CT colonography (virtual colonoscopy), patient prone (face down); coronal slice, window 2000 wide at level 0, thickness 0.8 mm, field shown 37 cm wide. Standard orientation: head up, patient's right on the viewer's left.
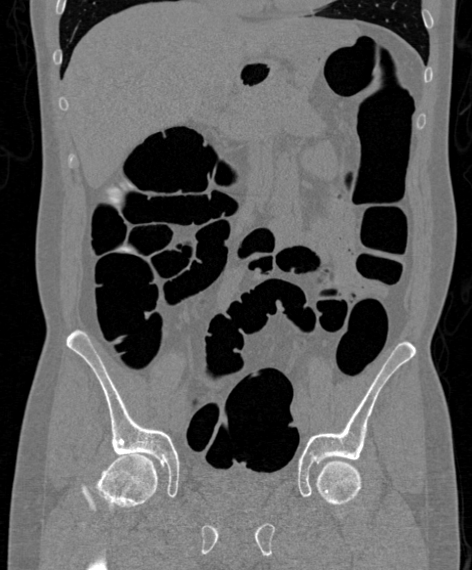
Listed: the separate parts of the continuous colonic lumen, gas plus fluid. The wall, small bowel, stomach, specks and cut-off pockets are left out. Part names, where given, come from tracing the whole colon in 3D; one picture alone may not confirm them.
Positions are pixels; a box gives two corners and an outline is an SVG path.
11 separate pieces of colon lumen.
Colonic loop, on the patient's right, at x1=95 y1=253 x2=161 y2=367: 3.9 cm wide, gas, with bright residue at its wall. Colonic loop, on the patient's right, at x1=124 y1=127 x2=217 y2=191: 4.3 cm wide, filled with gas. Colonic loop, on the patient's right, at x1=187 y1=403 x2=218 y2=450: 1.9 cm wide, no fluid. Colonic loop, near the midline, at outline M269 279L289 282L302 291L305 300L302 308H310L315 317L312 330H302L283 312V303L277 298L275 312L265 313L267 318L260 329L246 333L240 326L237 328L243 343L240 349L234 347L232 351L239 354L242 365L230 373L214 376L208 368L205 339L212 336L208 332L211 320L218 314L231 319L227 312L230 305L235 301L241 304L243 294H249Z: 2.3 cm wide, gas-filled, no fluid. Colonic loop, near the midline, at x1=206 y1=368 x2=298 y2=472: 4.8 cm wide, gas only. Colonic loop, near the midline, at x1=215 y1=162 x2=233 y2=184: 1.4 cm wide, gas-filled, no fluid. Colonic loop, on the patient's left, at x1=324 y1=36 x2=374 y2=95: 3.6 cm wide, gas-filled, no fluid. Colonic loop, on the patient's left, at x1=337 y1=299 x2=387 y2=375: 3.1 cm wide, gas-filled, no fluid. Colonic loop, on the patient's left, at outline M382 49L393 64L396 83L413 100L404 189L397 201L356 204L353 194L362 155L357 130L359 108L384 86Z: 4.2 cm wide, filled with gas. Colonic loop, on the patient's left, at x1=356 y1=254 x2=401 y2=283: 1.8 cm wide, filled with gas. Colonic loop, on the patient's left, at x1=361 y1=207 x2=406 y2=253: 3.4 cm wide, gas only.